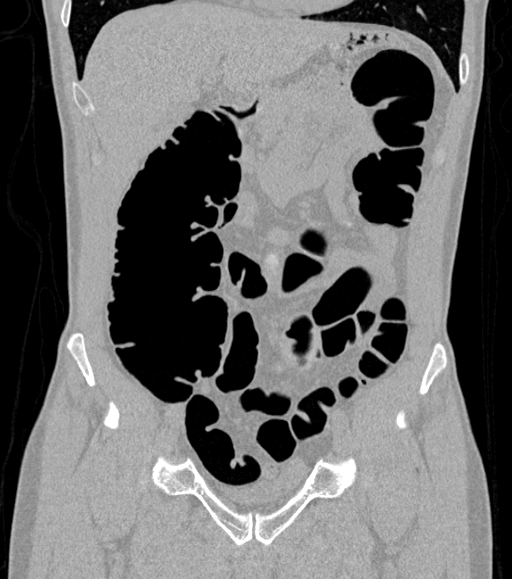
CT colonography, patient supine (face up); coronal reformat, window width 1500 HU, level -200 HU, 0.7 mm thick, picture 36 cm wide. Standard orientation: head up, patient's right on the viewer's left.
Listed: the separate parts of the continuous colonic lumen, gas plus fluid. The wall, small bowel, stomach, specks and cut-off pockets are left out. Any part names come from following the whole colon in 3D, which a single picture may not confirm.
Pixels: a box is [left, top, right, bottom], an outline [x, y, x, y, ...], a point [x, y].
Colon lumen: 11 pieces.
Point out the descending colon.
Descending colon running into the left colic (splenic) flexure, on the patient's left, [351, 50, 433, 146], 3.3 cm wide, gas-filled, no fluid; on the patient's left, [353, 148, 423, 225], 2.9 cm wide, no fluid.
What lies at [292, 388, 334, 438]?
Sigmoid colon, 1.2 cm wide, gas-filled, no fluid.
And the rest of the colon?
Stretch from the ascending colon to the cecum, on the patient's right, [108, 111, 240, 402], 5.7 cm wide, no fluid.
Transverse colon, on the patient's left, outline [293, 254, 304, 255, 314, 260, 319, 263, 321, 270, 310, 275, 295, 288, 284, 290, 282, 286, 285, 263, 287, 258], 1.9 cm wide, gas-filled, no fluid.
Sigmoid colon, on the patient's left, outline [303, 317, 305, 317, 310, 323, 310, 327, 307, 332, 307, 347, 304, 350, 304, 352, 297, 352, 295, 350, 295, 346, 298, 343, 298, 341, 294, 337, 288, 336, 286, 332, 291, 328, 291, 325, 293, 323, 302, 319], 1.3 cm wide, filled with gas.
Transverse colon, on the patient's left, [301, 231, 324, 253], 1.2 cm wide, no fluid.
Sigmoid colon, on the patient's left, [339, 378, 357, 396], 1.0 cm wide, gas-filled, no fluid.
Sigmoid colon, on the patient's left, outline [366, 351, 369, 351, 379, 361, 386, 365, 385, 369, 375, 377, 367, 376, 360, 369, 359, 363, 363, 357, 363, 354], 1.4 cm wide, filled with gas.
Sigmoid-descending junction, on the patient's left, [372, 323, 406, 362], 1.8 cm wide, gas only.
Sigmoid-descending junction, on the patient's left, [381, 298, 404, 319], 1.5 cm wide, gas only.